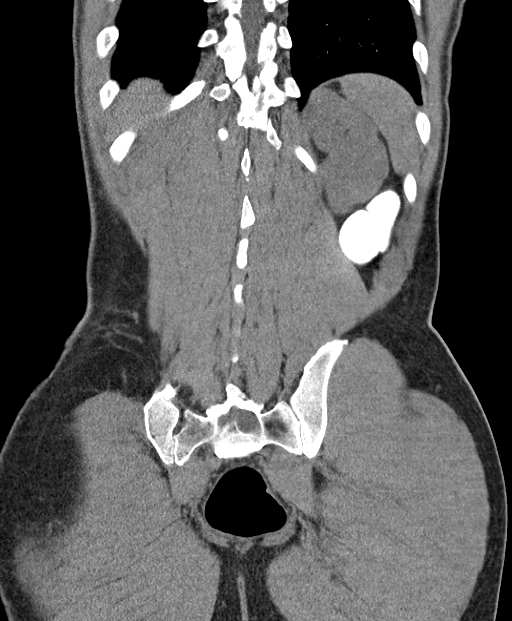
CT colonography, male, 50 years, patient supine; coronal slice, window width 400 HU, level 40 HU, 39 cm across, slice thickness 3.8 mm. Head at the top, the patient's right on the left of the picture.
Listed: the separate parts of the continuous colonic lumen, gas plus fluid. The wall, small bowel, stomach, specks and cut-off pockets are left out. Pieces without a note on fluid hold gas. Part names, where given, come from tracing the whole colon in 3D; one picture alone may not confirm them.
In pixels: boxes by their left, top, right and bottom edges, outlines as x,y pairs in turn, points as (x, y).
Colon lumen: 2 pieces.
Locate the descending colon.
On the patient's left, outline (386,192,393,193,398,200,386,244,383,249,375,250,369,259,355,261,342,249,339,241,340,231,347,228,347,222,354,213,366,210,376,196), 3.2 cm wide, fluid-filled, almost no gas, contrast-tagged, about 830 HU.
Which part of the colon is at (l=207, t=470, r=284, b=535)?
Rectum, 4.3 cm wide.